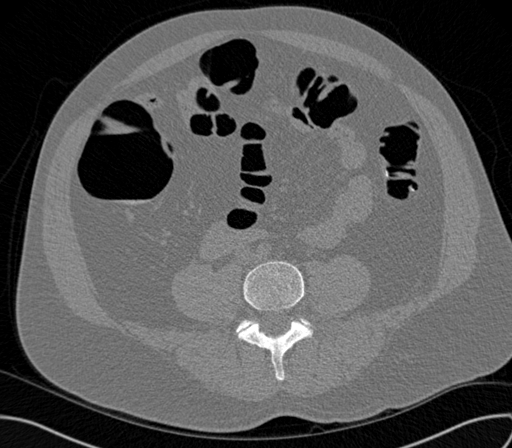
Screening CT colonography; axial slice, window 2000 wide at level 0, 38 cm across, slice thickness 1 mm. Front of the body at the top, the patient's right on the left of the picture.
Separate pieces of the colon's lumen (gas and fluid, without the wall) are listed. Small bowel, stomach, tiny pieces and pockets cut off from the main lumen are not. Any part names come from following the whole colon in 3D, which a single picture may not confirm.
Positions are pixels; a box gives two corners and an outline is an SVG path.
The fluid lies against the back wall of the bowel, so the patient is supine (face up).
Height: at the top of the iliac crests. The open lumen of the colon shows in 6 places.
| Part | Side | Place | Width | Content |
| --- | --- | --- | --- | --- |
| cecum | on the patient's right | x1=78 y1=100 x2=172 y2=203 | 5.2 cm | a little fluid, near 190 HU, up to 5 mm deep, fluid at x1=119 y1=198 x2=152 y2=203 |
| transverse colon | on the patient's right | x1=200 y1=40 x2=257 y2=93 | 2.9 cm | filled with gas |
| transverse colon | near the midline | x1=297 y1=68 x2=314 y2=93 | 0.9 cm | gas-filled, no fluid |
| transverse colon | on the patient's left | outline M318 77L321 78V81L316 88L318 90L322 88L315 99L317 102L326 98L329 93L341 85L346 86L348 98L356 102L352 111L336 117L327 127L316 124L309 114L310 108L304 104L309 89Z | 1.9 cm | gas only |
| descending colon near the sigmoid colon | on the patient's left | outline M402 125L409 128L418 136L415 140L414 159H409L399 166L402 169L413 170L414 174L396 170L390 173L393 175H390L387 168L391 164L380 152V148L386 144L380 139L389 136L390 132L385 130L386 128Z | 2.2 cm | no fluid |
| junction of the sigmoid and descending colon | on the patient's left | x1=387 y1=180 x2=416 y2=198 | 1.3 cm | no fluid |